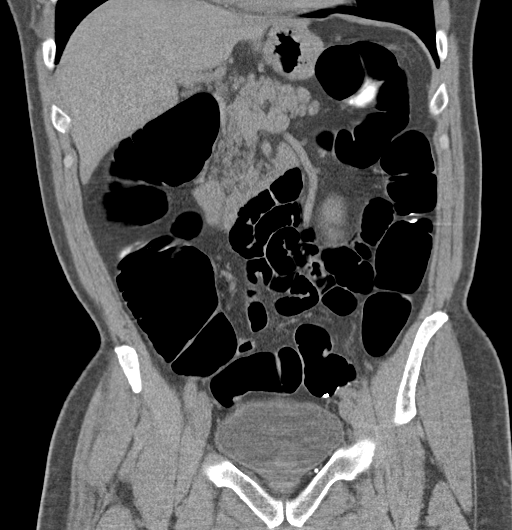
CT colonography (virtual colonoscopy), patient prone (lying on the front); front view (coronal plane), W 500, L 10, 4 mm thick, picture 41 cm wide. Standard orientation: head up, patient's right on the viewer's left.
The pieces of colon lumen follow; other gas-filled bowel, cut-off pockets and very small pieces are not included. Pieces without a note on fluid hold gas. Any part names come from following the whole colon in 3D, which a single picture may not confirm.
Boxes give (left top right bottom), outlines (x y x y ...) and points (x y), in pixels.
The open lumen of the colon shows in 12 places.
Transverse colon, on the patient's right, at (114 188 165 222): 2.7 cm wide. Transverse colon running into the right colic (hepatic) flexure, on the patient's right, at outline (199 94 208 95 215 102 218 126 209 155 193 177 176 184 162 179 157 183 118 171 115 156 125 141 135 147 134 135 140 131 143 134 149 123): 5.2 cm wide. Ascending colon near the cecum, on the patient's right, at outline (163 240 153 247 152 255 168 251 165 259 173 261 190 247 206 257 216 298 208 316 169 360 141 326 143 316 134 314 130 299 123 294 126 289 121 289 117 279 127 257): 5.9 cm wide. Cecum, on the patient's right, at outline (221 313 234 335 235 347 232 355 209 373 176 371 172 366 173 363 194 343 204 328): 3.0 cm wide. Transverse colon, on the patient's right, at (174 215 198 237): 1.7 cm wide. Sigmoid colon, near the midline, at outline (259 353 271 355 278 389 250 388 242 393 235 392 229 404 224 404 213 392 211 384 214 378 237 360): 2.8 cm wide. Sigmoid colon, near the midline, at (280 348 300 391): 1.4 cm wide. Sigmoid colon, on the patient's left, at outline (302 325 311 325 326 333 330 346 326 344 321 349 320 359 324 360 329 355 335 355 343 358 345 364 353 369 353 375 343 383 336 384 330 394 326 391 316 395 306 385 306 362 296 337 297 330): 2.6 cm wide, gas, with bright residue at its wall. Left colic (splenic) flexure running into the transverse colon, on the patient's left, at outline (358 43 379 46 393 56 404 82 407 105 405 125 391 135 377 159 363 167 341 159 336 141 343 131 354 143 357 128 376 114 391 112 379 107 389 79 375 72 358 47 355 54 361 79 345 97 329 93 316 73 318 60 326 50): 3.4 cm wide. Sigmoid colon near the descending colon, on the patient's left, at (363 293 409 355): 3.3 cm wide. Descending colon near the sigmoid colon, on the patient's left, at (376 221 430 291): 4.0 cm wide. Descending colon, on the patient's left, at (381 132 435 214): 2.9 cm wide.